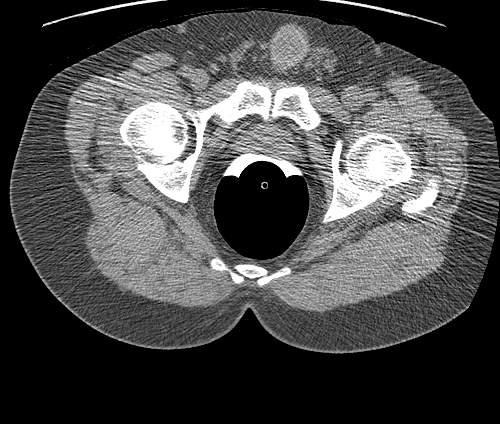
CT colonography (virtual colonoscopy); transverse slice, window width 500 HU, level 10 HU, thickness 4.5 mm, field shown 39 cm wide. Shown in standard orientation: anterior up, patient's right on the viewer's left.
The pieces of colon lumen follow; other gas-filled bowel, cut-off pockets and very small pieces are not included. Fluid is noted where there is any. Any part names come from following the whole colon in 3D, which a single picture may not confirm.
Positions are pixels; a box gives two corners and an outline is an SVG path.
Patient prone (lying on the front): fluid settles along the anterior wall.
Height: about 14 cm below the top of the iliac crests. One piece of colon lumen.
Rectum, near the midline, at x1=215 y1=155 x2=307 y2=258: 7.1 cm wide, fluid fills about 10%, tagged bright, near 660 HU, fluid at outline M248 155L267 156L270 159L283 165L294 167L299 171L300 175H292L286 178L283 172L276 165L266 161H259L250 164L242 171L238 178L235 176L224 175V173L234 161L241 156L245 161Z.